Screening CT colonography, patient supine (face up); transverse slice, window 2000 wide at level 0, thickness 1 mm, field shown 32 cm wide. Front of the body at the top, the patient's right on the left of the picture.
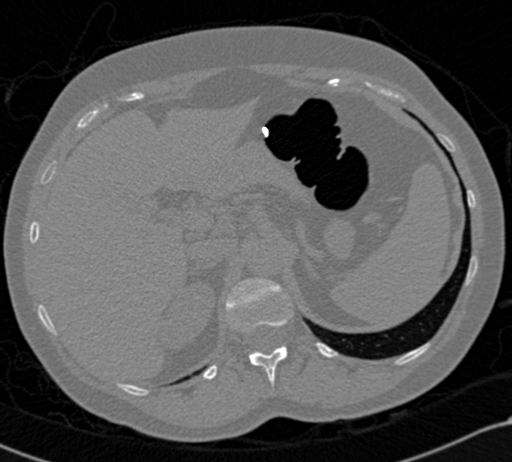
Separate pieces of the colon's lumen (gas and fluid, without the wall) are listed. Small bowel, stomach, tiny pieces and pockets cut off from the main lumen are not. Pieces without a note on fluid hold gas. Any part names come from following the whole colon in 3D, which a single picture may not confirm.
Boxes give (left top right bottom), outlines (x y x y ...) and points (x y), in pixels.
The slice lies about 12 cm above the top of the iliac crests. The open lumen of the colon shows in one place.
1. Left colic (splenic) flexure running into the transverse colon, on the patient's left: outline (309 99 328 102 336 115 333 125 339 131 334 137 340 141 335 159 339 160 348 147 355 148 365 159 366 186 347 208 329 208 320 203 315 195 317 185 308 186 298 177 295 166 301 159 295 155 281 159 266 144 270 131 265 125 276 116 294 115); 3.1 cm wide; gas, with bright residue at its wall.
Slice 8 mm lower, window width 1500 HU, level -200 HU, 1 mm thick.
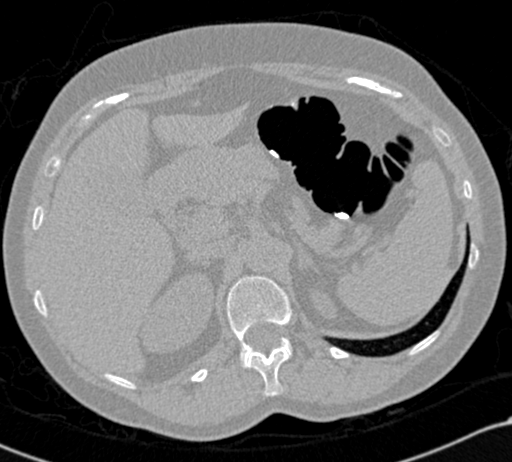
Colon lumen: 2 pieces.
1. Left colic (splenic) flexure running into the transverse colon, on the patient's left: outline (311 97 331 102 339 117 337 123 343 126 339 134 345 139 334 156 337 160 349 142 358 141 368 148 369 173 375 157 382 173 391 180 384 155 401 170 401 178 391 181 379 208 365 212 363 201 359 200 351 215 342 210 323 210 314 201 313 190 297 180 297 165 281 158 262 141 258 121 264 112 279 106 297 111 299 100 304 98 307 104); 3.7 cm wide; gas, with bright residue at its wall.
2. Left colic (splenic) flexure, on the patient's left: (386 143 408 166); 0.8 cm wide.
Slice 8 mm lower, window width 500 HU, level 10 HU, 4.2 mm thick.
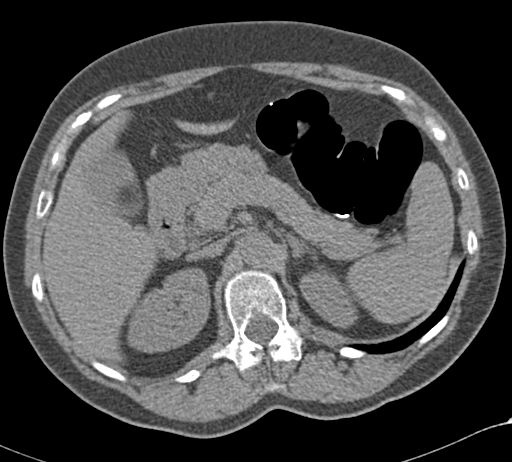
2 separate pieces of colon lumen.
1. Transverse colon, near the midline: outline (307 91 315 92 325 100 326 111 309 116 296 114 294 117 295 133 275 147 268 146 258 132 257 125 261 113 268 106 287 101); 2.3 cm wide.
2. Left colic (splenic) flexure running into the transverse colon, on the patient's left: outline (326 121 331 121 342 137 334 158 339 160 348 145 358 143 364 147 362 163 370 148 373 159 380 161 380 145 392 124 406 123 415 130 420 144 418 162 397 205 381 219 360 220 354 203 346 213 332 211 301 179 293 156 309 132); 3.2 cm wide.